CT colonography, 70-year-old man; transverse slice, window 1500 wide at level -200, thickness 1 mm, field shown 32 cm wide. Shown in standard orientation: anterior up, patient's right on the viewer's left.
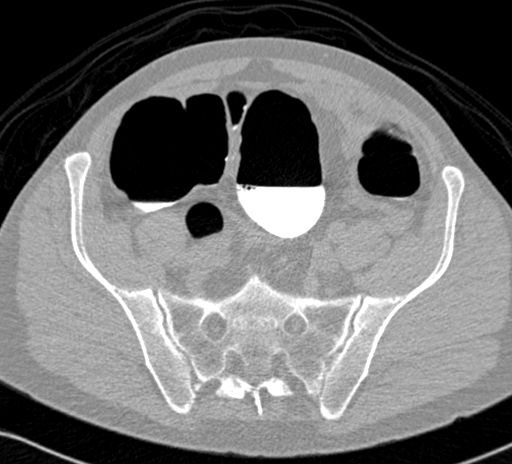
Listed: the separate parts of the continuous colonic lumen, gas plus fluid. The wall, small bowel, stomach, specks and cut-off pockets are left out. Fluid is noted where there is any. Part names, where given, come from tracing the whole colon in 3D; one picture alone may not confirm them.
Positions are pixels; a box gives two corners and an outline is an SVG path.
Position: supine (face up), as the fluid layers on the back side.
The slice lies about 7 cm below the top of the iliac crests. Colon lumen: 5 pieces.
| Part | Side | Place | Width | Content |
| --- | --- | --- | --- | --- |
| colon | on the patient's right | x1=110 y1=94 x2=227 y2=211 | 5.9 cm | under 5% fluid, contrast-tagged, about 700 HU, up to 8 mm deep, fluid at x1=131 y1=199 x2=176 y2=211 |
| colon | on the patient's right | x1=186 y1=203 x2=222 y2=236 | 1.9 cm | gas |
| colon | near the midline | outline M232 92H237L241 94L245 100V103L241 107L242 111L240 117L238 121L235 123L232 122L231 111L227 100L228 95Z | 1.0 cm | gas |
| colon | near the midline | x1=236 y1=90 x2=322 y2=236 | 5.2 cm | fluid fills about 35%, tagged bright, near 960 HU, up to 34 mm deep, fluid at x1=236 y1=183 x2=322 y2=236 |
| colon | on the patient's left | x1=358 y1=132 x2=419 y2=195 | 3.3 cm | gas |